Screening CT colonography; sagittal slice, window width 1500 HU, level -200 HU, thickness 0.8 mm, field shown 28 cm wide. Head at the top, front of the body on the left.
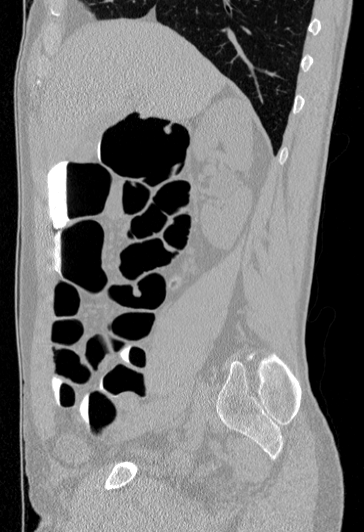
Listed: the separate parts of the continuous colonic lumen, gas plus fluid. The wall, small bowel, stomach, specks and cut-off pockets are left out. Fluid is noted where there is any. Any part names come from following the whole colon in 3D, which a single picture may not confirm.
In pixels: boxes by their left, top, right and bottom edges, outlines as x,y pairs in turn, points as (x, y).
The fluid lies against the front wall of the bowel, so the patient is prone (face down).
The plane lies 5 cm right of the midline. 4 separate pieces of colon lumen.
1. Colon: (l=47, t=162, r=110, b=223); 4.1 cm wide; about 35% fluid, tagged bright, near 840 HU, up to 19 mm deep, fluid at (l=47, t=162, r=70, b=223).
2. Colon: (l=54, t=220, r=106, b=292); 3.7 cm wide; about 15% fluid, contrast-tagged, about 470 HU, up to 9 mm deep, fluid at (l=54, t=230, r=64, b=274).
3. Colon: (l=80, t=392, r=115, b=431); 2.4 cm wide; 20% of it is fluid, tagged bright, near 790 HU, up to 8 mm deep, fluid at (l=80, t=395, r=89, b=424).
4. Colon: (l=101, t=113, r=188, b=185); 4.5 cm wide; gas, with bright residue at its wall.